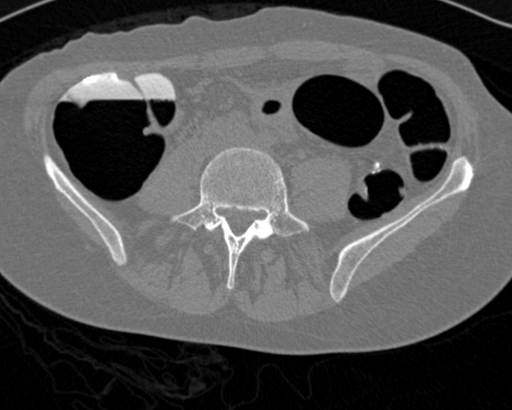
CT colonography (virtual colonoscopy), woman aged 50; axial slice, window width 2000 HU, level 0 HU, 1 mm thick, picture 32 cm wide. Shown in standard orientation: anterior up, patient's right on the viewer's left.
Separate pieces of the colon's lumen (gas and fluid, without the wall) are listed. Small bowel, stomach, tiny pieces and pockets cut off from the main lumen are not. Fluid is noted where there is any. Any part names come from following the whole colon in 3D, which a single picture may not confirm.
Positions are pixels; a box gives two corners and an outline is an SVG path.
The fluid lies against the anterior wall of the bowel, so the patient is prone (lying on the front).
Height: about 2 cm below the iliac crests. 5 separate pieces of colon lumen.
| Part | Side | Place | Width | Content |
| --- | --- | --- | --- | --- |
| cecum near the ascending colon | on the patient's right | x1=53 y1=71 x2=174 y2=199 | 5.5 cm | 25% of it is fluid, contrast-tagged, about 610 HU, up to 21 mm deep, fluid at x1=60 y1=71 x2=174 y2=103 |
| sigmoid colon | on the patient's left | x1=293 y1=75 x2=383 y2=146 | 4.0 cm | gas |
| junction of the sigmoid and descending colon | on the patient's left | outline M382 171H391L399 176L402 185L397 187V191L401 199L392 208L383 211L378 216L370 218L355 216L349 209L351 197L356 194L367 202L369 193L365 178Z | 1.9 cm | gas |
| sigmoid colon | on the patient's left | outline M392 71L417 77L432 88L448 123L449 134L445 141L406 144L399 128L411 118L413 111L410 109L397 118L393 117L379 90V81Z | 2.4 cm | gas |
| sigmoid colon | on the patient's left | x1=411 y1=150 x2=445 y2=180 | 1.7 cm | gas |